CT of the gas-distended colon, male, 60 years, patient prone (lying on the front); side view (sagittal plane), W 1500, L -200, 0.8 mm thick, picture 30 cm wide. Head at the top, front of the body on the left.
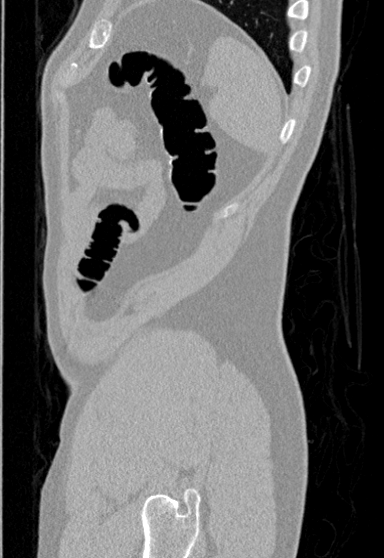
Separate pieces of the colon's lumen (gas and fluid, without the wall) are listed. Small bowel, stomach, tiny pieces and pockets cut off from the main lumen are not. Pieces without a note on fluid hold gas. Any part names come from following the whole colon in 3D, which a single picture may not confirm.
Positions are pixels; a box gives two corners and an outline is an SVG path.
The plane lies 12 cm left of the midline. Colon lumen: one piece.
1. Descending colon running into the splenic flexure: outline M131 52L154 55L181 73L183 83L189 87L182 98L196 100L200 106L205 124L193 131L209 133L214 146L205 148L203 153L216 155L213 168L206 171L214 175L213 185L198 201L182 200L172 180V163L179 156L167 150L164 127L152 107V93L157 86H151L157 77L149 81L148 78L155 69L145 70L135 85L127 80L120 85L111 82L112 63L116 62L121 69L123 56Z; 2.9 cm wide; gas-filled; some tagged residue lies along the wall.